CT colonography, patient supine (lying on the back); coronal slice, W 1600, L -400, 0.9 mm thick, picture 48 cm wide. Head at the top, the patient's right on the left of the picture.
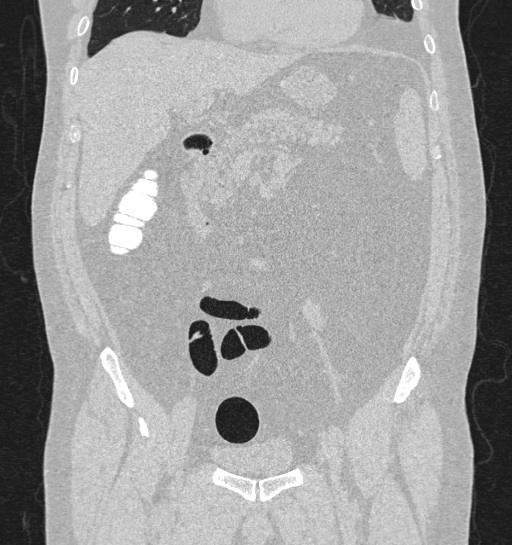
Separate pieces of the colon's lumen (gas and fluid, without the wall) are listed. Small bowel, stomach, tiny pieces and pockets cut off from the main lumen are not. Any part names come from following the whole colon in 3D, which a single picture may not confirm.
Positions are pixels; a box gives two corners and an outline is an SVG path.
Colon lumen: 3 pieces.
Ascending colon near the right colic (hepatic) flexure, on the patient's right, at outline M141 179L155 183L156 193L152 197L155 209L147 220L142 221V225L136 227L141 234L137 245L126 248V251L122 253L114 252L109 240L111 229L116 224H124L114 219L115 214L119 212L122 198Z: 3.1 cm wide, fluid-filled, almost no gas, tagged bright, near 640 HU. Right colic (hepatic) flexure running into the ascending colon, on the patient's right, at x1=144 y1=171 x2=155 y2=178: 0.7 cm wide, filled with fluid, contrast-tagged, about 720 HU. Sigmoid colon, near the midline, at x1=216 y1=397 x2=258 y2=443: 3.9 cm wide, gas only.